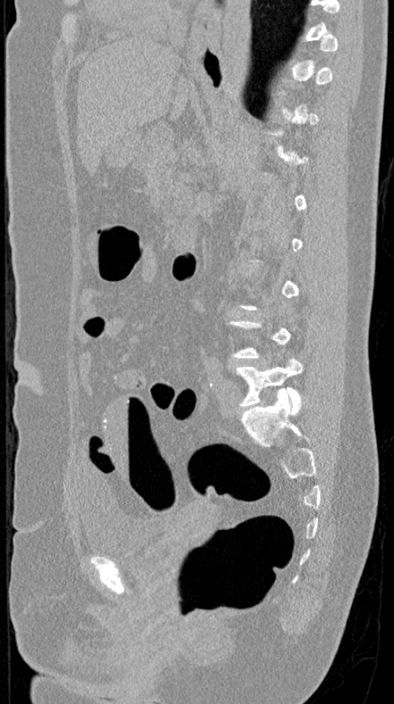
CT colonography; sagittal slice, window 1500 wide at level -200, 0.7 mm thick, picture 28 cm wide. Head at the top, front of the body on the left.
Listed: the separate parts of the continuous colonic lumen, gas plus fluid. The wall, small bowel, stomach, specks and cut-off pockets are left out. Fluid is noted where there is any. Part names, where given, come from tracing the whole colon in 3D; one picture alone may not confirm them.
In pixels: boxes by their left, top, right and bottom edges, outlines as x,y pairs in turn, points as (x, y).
Position: prone (face down), as the fluid layers on the anterior side.
The plane lies 2 cm left of the midline. The open lumen of the colon shows in 4 places.
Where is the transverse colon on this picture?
(l=87, t=226, r=139, b=280), 3.2 cm wide, 15% of it is fluid, not tagged, about -10 HU, up to 9 mm deep, fluid at (l=87, t=238, r=99, b=270).
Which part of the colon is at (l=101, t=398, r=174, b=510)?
Sigmoid colon, 3.3 cm wide, fluid fills about 35%, untagged (30 HU), up to 20 mm deep, fluid at (l=101, t=398, r=129, b=478).
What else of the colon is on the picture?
Rectum, (l=179, t=516, r=293, b=613), 5.2 cm wide.
Sigmoid colon, (l=188, t=445, r=269, b=501), 2.9 cm wide.